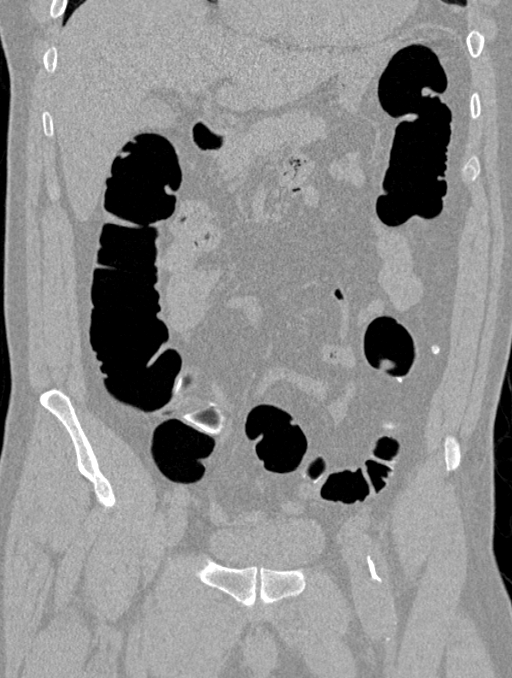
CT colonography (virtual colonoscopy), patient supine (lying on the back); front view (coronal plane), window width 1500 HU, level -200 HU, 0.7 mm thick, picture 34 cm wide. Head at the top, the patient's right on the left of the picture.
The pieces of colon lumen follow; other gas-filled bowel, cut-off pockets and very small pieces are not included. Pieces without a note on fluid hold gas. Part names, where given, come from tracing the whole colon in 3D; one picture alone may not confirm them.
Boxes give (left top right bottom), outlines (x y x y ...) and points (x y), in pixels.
The open lumen of the colon shows in 9 places.
1. Ascending colon, on the patient's right: (90 134 180 410); 4.6 cm wide.
2. Cecum, on the patient's right: (152 408 221 482); 3.2 cm wide; gas, with bright residue at its wall.
3. Sigmoid colon, near the midline: (246 406 306 472); 2.9 cm wide.
4. Sigmoid colon, on the patient's left: (309 459 323 477); 0.7 cm wide.
5. Sigmoid colon, on the patient's left: (321 468 368 502); 2.0 cm wide.
6. Sigmoid-descending junction, on the patient's left: (365 317 413 375); 2.5 cm wide.
7. Sigmoid colon, on the patient's left: outline (368 460 374 461 377 464 383 465 388 468 388 470 386 471 386 476 380 476 384 484 381 488 377 490 368 472 368 466 366 464 366 461); 0.9 cm wide.
8. Sigmoid colon, on the patient's left: (374 437 397 459); 1.2 cm wide.
9. Splenic flexure running into the transverse colon, on the patient's left: (377 45 450 225); 3.6 cm wide.